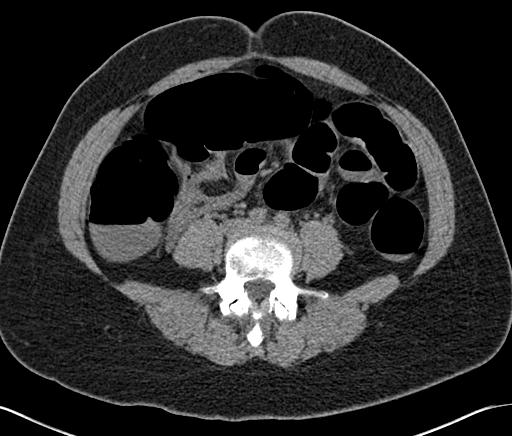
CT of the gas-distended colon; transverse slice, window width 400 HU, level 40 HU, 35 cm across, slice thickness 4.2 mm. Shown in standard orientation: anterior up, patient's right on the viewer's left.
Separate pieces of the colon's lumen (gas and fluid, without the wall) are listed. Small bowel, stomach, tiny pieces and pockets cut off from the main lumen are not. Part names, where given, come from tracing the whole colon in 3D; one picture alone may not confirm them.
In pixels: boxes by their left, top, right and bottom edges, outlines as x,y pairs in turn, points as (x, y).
Position: supine, as the fluid layers on the posterior side.
The slice lies about 1 cm above the top of the iliac crests. The open lumen of the colon shows in 7 places.
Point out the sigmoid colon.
Near the midline, (l=265, t=165, r=315, b=208), 2.3 cm wide, gas-filled, no fluid; on the patient's left, (l=294, t=125, r=335, b=171), 1.9 cm wide, no fluid; on the patient's left, outline (359,104,377,110,380,119,395,129,398,143,408,148,415,167,414,178,408,185,398,187,391,184,387,179,391,171,382,169,367,141,337,125,335,116,339,111,345,106), 2.1 cm wide, gas only.
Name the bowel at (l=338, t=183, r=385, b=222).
Sigmoid-descending junction, 2.5 cm wide, gas only.
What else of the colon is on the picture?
Ascending colon, on the patient's right, (l=88, t=138, r=175, b=261), 5.0 cm wide, about 30% fluid, untagged (40 HU), up to 33 mm deep, fluid at (l=88, t=214, r=163, b=261).
Transverse colon, near the midline, (l=145, t=75, r=310, b=159), 4.9 cm wide, gas only.
Descending colon, on the patient's left, (l=372, t=200, r=422, b=261), 3.4 cm wide, 15% of it is fluid, not tagged, about 10 HU, up to 8 mm deep, fluid at (l=380, t=250, r=411, b=261).
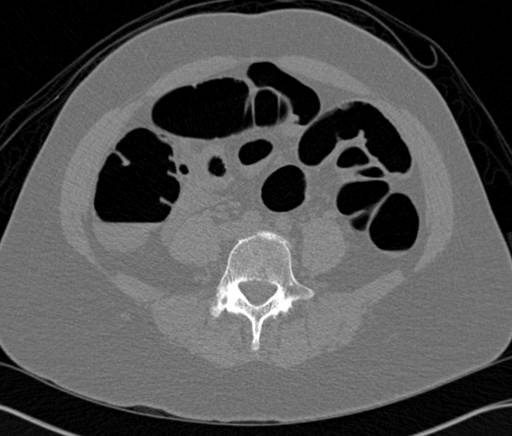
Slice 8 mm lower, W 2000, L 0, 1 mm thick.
Colon lumen: 8 pieces.
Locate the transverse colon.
On the patient's right, (l=152, t=78, r=251, b=138), 3.8 cm wide, filled with gas; near the midline, (l=255, t=90, r=277, b=125), 1.6 cm wide, gas only.
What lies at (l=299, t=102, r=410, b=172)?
Sigmoid colon, 2.2 cm wide, no fluid.
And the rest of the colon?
Ascending colon, on the patient's right, (l=94, t=128, r=179, b=251), 4.4 cm wide, about 20% fluid, not tagged, about 40 HU, up to 22 mm deep, fluid at (l=94, t=220, r=162, b=251).
Sigmoid colon, near the midline, (l=262, t=165, r=304, b=211), 2.7 cm wide, gas-filled, no fluid.
Sigmoid-descending junction, on the patient's left, (l=337, t=181, r=387, b=214), 1.9 cm wide, filled with gas.
Sigmoid-descending junction, on the patient's left, (l=353, t=215, r=368, b=229), 0.7 cm wide, gas only.
Descending colon, on the patient's left, (l=370, t=194, r=418, b=249), 3.0 cm wide, gas-filled, no fluid.
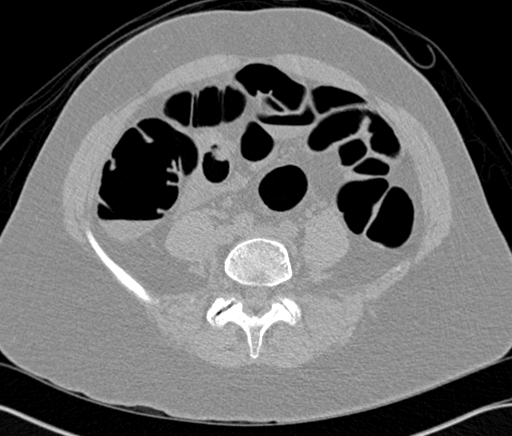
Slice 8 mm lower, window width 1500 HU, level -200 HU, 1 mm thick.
8 separate pieces of colon lumen.
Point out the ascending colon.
On the patient's right, outline (145,119,158,119,187,137,196,149,196,162,186,174,181,156,177,157,177,165,171,159,171,167,165,170,176,175,177,181,167,179,165,184,177,188,173,203,168,208,155,209,161,216,154,219,150,231,134,241,120,242,109,237,100,223,99,204,111,208,99,193,103,169,108,161,110,171,117,167,112,153,129,129,134,128,146,143,154,141,138,125), 4.0 cm wide, fluid fills about 15%, untagged (30 HU), up to 17 mm deep, fluid at (l=100, t=218, r=156, b=242).
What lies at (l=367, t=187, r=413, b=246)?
Sigmoid-descending junction, 2.5 cm wide, gas only.
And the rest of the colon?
Transverse colon, on the patient's right, (l=165, t=92, r=190, b=125), 1.6 cm wide, gas-filled, no fluid.
Transverse colon, on the patient's right, (l=193, t=87, r=244, b=126), 2.0 cm wide, filled with gas.
Sigmoid colon, near the midline, (l=259, t=165, r=306, b=210), 2.8 cm wide, no fluid.
Sigmoid colon, on the patient's left, outline (357,109,362,114,358,127,353,133,350,132,346,136,332,141,322,149,317,150,309,145,311,133,323,120,340,112), 1.7 cm wide, gas-filled, no fluid.
Sigmoid-descending junction, on the patient's left, outline (378,178,384,179,387,187,372,204,370,215,362,230,356,233,348,226,344,212,338,206,338,194,342,187,348,183), 2.4 cm wide, gas only.
Sigmoid colon, on the patient's left, outline (367,111,379,116,391,129,398,143,398,150,393,155,388,155,372,148,371,138,374,133,369,130,372,120,367,114,365,114), 1.6 cm wide, gas-filled, no fluid.